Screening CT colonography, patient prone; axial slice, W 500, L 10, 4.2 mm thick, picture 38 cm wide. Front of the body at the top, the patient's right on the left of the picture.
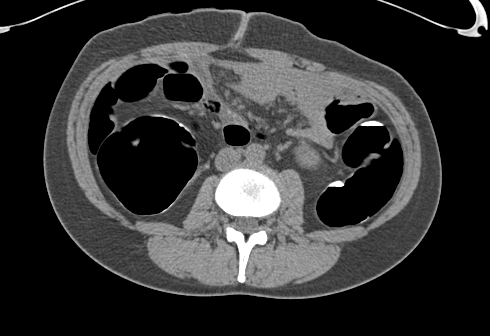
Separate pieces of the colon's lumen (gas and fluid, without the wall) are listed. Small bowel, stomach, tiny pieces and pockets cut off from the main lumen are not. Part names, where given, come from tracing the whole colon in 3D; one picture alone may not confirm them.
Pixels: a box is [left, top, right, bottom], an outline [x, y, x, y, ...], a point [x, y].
Height: about 4 cm above the iliac crests. Colon lumen: 2 pieces.
Ascending colon, on the patient's right, at [98, 118, 196, 213]: 5.0 cm wide, gas, with bright residue at its wall. Descending colon, on the patient's left, at outline [359, 127, 385, 129, 388, 139, 380, 149, 385, 152, 394, 142, 398, 144, 400, 174, 390, 196, 373, 213, 353, 223, 331, 225, 321, 218, 317, 208, 330, 184, 341, 182, 345, 186, 361, 169, 369, 169, 385, 156, 382, 152, 367, 150, 356, 164, 346, 161, 344, 147]: 3.2 cm wide, a little fluid, tagged (1130 HU), up to 5 mm deep, fluid at [330, 182, 344, 187].